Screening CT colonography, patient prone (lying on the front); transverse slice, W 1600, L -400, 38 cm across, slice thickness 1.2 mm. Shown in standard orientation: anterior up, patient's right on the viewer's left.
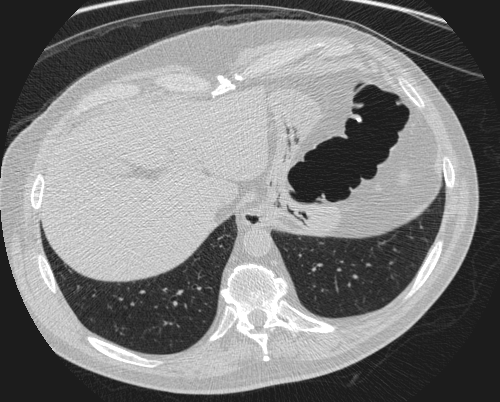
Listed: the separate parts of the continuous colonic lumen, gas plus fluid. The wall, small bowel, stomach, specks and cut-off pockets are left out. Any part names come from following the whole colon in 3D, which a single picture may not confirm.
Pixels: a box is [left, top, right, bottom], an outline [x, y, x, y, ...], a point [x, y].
The slice lies about 19 cm above the top of the iliac crests. One piece of colon lumen.
1. Descending colon running into the splenic flexure, on the patient's left: outline [368, 85, 396, 95, 395, 104, 408, 110, 387, 156, 376, 164, 372, 177, 360, 176, 356, 186, 349, 186, 345, 198, 331, 201, 322, 192, 314, 201, 297, 200, 291, 194, 296, 191, 288, 179, 290, 170, 305, 162, 306, 153, 321, 143, 334, 137, 349, 137, 345, 133, 346, 122, 350, 118, 357, 123, 363, 120, 352, 110, 364, 103, 353, 100]; 4.0 cm wide; filled with gas.